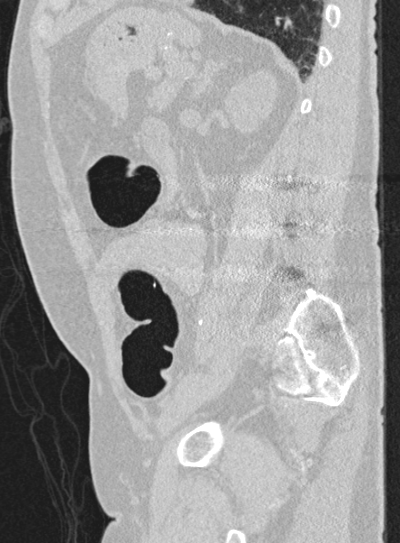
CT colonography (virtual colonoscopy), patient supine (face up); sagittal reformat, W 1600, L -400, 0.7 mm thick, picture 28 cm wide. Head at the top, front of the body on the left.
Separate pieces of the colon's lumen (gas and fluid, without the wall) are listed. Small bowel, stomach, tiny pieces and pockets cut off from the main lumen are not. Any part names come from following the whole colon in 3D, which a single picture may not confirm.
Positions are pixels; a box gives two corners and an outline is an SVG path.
The plane lies 5 cm left of the midline. 2 separate pieces of colon lumen.
Transverse colon at x1=88 y1=156 x2=159 y2=227: 3.5 cm wide, gas only. Sigmoid colon near the descending colon at x1=119 y1=270 x2=177 y2=396: 3.0 cm wide, gas only.